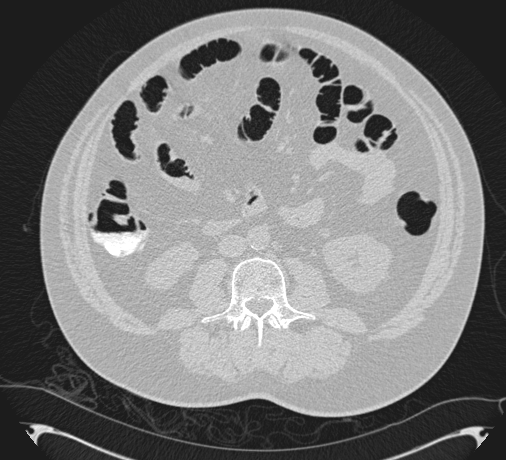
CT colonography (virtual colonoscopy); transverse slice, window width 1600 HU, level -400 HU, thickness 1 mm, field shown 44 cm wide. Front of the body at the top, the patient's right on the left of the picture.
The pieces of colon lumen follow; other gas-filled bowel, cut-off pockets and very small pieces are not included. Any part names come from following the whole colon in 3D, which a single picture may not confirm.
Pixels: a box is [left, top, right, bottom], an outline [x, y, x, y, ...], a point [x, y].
Position: supine, as the fluid layers on the posterior side.
Height: about 4 cm above the iliac crests. 3 separate pieces of colon lumen.
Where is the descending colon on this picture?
On the patient's left, [397, 192, 435, 234], 2.3 cm wide, filled with gas.
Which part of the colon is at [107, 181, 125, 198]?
Ascending colon, 1.1 cm wide, filled with gas.
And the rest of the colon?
Hepatic flexure running into the ascending colon, on the patient's right, outline [103, 200, 126, 204, 127, 213, 114, 212, 111, 215, 111, 219, 118, 225, 127, 226, 131, 217, 135, 232, 141, 230, 140, 222, 144, 226, 145, 234, 139, 242, 138, 235, 136, 235, 135, 251, 121, 256, 113, 255, 95, 240, 92, 232, 96, 230, 98, 209], 2.6 cm wide, fluid fills about 55%, tagged bright, near 410 HU, up to 24 mm deep, fluid at [92, 229, 145, 256].